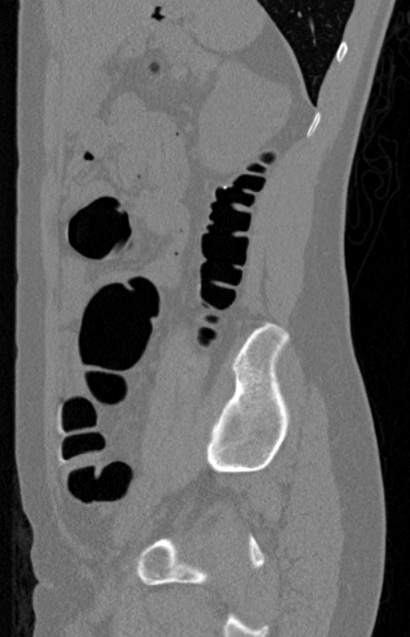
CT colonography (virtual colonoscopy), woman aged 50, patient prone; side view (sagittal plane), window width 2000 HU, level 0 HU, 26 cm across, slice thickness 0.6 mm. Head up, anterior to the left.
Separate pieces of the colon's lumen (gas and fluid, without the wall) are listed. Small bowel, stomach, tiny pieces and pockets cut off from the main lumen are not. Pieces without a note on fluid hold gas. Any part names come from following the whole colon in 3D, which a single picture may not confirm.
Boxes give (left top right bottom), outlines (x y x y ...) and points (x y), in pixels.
The plane lies 7 cm left of the midline. Colon lumen: 8 pieces.
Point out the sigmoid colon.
(57 398 95 433), 1.8 cm wide, 15% of it is fluid, tagged (320 HU), up to 5 mm deep, fluid at (57 406 64 433); outline (85 434 99 434 104 442 103 447 99 449 84 450 83 452 71 455 68 458 61 459 59 457 59 444 60 447 63 448 64 441 67 437), 1.2 cm wide, fluid fills about 10%, contrast-tagged, about 260 HU, up to 4 mm deep, fluid at (58 446 63 458); (68 462 131 501), 1.8 cm wide; (79 277 158 369), 4.3 cm wide; (87 371 125 403), 1.8 cm wide.
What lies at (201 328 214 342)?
Sigmoid-descending junction, 0.6 cm wide.
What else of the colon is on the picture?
Transverse colon, (69 197 130 258), 3.1 cm wide.
Descending colon, outline (241 175 261 177 264 181 257 191 241 188 242 192 253 196 251 204 230 203 233 210 250 216 245 230 237 229 230 234 235 238 246 238 247 243 242 265 231 264 241 271 238 283 209 281 234 291 231 303 218 308 202 297 201 270 207 261 202 238 209 233 208 226 214 224 210 215 212 203 217 201 217 189 233 187), 2.2 cm wide.